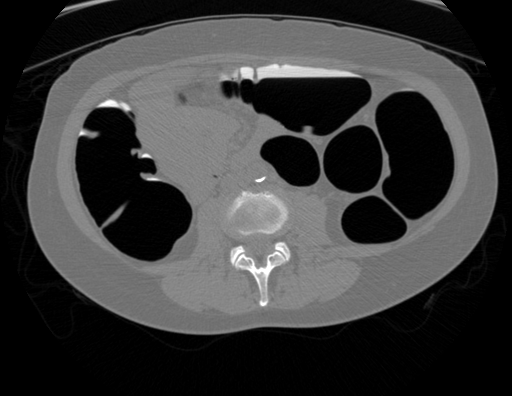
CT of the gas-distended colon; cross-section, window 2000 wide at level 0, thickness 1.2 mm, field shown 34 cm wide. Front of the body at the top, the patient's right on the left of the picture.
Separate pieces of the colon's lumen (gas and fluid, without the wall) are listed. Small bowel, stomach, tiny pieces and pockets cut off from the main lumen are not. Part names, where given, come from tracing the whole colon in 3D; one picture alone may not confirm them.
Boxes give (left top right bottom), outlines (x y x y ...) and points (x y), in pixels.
The fluid lies against the anterior wall of the bowel, so the patient is prone.
Level: about 3 cm above the iliac crests. 6 separate pieces of colon lumen.
Ascending colon, on the patient's right, at outline (106 100 123 102 131 109 132 114 124 114 133 123 139 147 131 147 129 153 136 154 138 159 152 160 155 168 153 173 140 171 139 176 145 181 158 178 174 187 190 207 186 230 165 255 154 260 127 254 103 232 121 215 127 201 98 225 81 192 76 169 80 132 85 132 88 139 100 135 84 124 93 107): 4.2 cm wide, under 5% fluid, tagged (710 HU), fluid at (93 100 131 113). Transverse colon, on the patient's left, at (220 64 370 134): 4.0 cm wide, about 20% fluid, tagged (640 HU), up to 13 mm deep, fluid at (220 64 358 83). Sigmoid colon, near the midline, at (261 136 319 185): 2.9 cm wide, gas only. Sigmoid colon, on the patient's left, at (324 126 381 192): 3.9 cm wide, no fluid. Descending colon, on the patient's left, at (342 196 405 242): 3.1 cm wide, filled with gas. Transverse colon, on the patient's left, at (376 92 453 218): 4.3 cm wide, filled with gas.
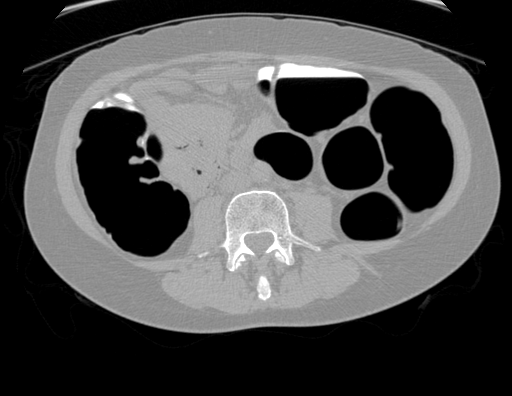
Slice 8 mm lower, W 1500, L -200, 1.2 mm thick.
8 separate pieces of colon lumen.
Ascending colon, on the patient's right, at outline (118 92 133 99 145 123 135 140 143 155 133 154 127 163 140 165 150 161 158 171 157 176 141 175 138 181 147 185 165 182 173 191 181 192 188 203 185 228 165 250 154 255 141 255 118 245 96 218 80 179 77 149 83 141 80 130 89 108): 4.7 cm wide, fluid fills about 5%, tagged (370 HU), fluid at (89 92 140 113). Ascending colon, on the patient's right, at (147 137 160 159): 0.9 cm wide, gas-filled, no fluid. Sigmoid colon, near the midline, at (254 133 311 179): 2.8 cm wide, gas only. Transverse colon, near the midline, at (258 66 271 89): 0.9 cm wide, 75% of it is fluid, tagged bright, near 780 HU, up to 11 mm deep, fluid at (258 66 271 81). Transverse colon, on the patient's left, at (275 63 367 135): 4.3 cm wide, fluid fills about 20%, contrast-tagged, about 710 HU, up to 11 mm deep, fluid at (276 63 362 79). Sigmoid colon, on the patient's left, at (323 127 382 188): 3.9 cm wide, filled with gas. Descending colon, on the patient's left, at (341 193 400 239): 3.1 cm wide, gas only. Transverse colon, on the patient's left, at (370 87 452 211): 4.3 cm wide, gas only.
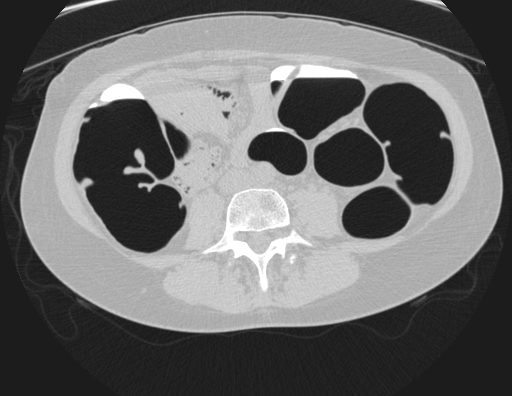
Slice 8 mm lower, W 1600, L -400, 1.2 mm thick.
8 separate pieces of colon lumen.
Ascending colon, on the patient's right, at outline (117 83 133 87 145 98 173 160 169 174 159 178 145 165 145 155 136 147 133 157 139 166 126 165 122 173 148 175 153 181 139 181 136 185 139 189 145 187 149 193 157 185 174 189 180 197 178 208 185 209 179 228 153 251 136 250 121 243 88 199 86 189 94 181 88 176 78 180 74 173 81 127 91 118 85 114 106 89): 4.1 cm wide, 5% of it is fluid, tagged (960 HU), fluid at (89 83 145 109). Ascending colon, on the patient's right, at outline (165 123 168 123 175 130 182 133 186 139 186 149 179 157 175 155 172 148 168 138): 1.1 cm wide, no fluid. Sigmoid colon, near the midline, at (248 132 306 174): 2.4 cm wide, gas, with bright residue at its wall. Transverse colon, near the midline, at (271 67 282 92): 0.8 cm wide, fluid fills about 70%, tagged bright, near 770 HU, up to 11 mm deep, fluid at (271 67 282 82). Transverse colon, on the patient's left, at (278 65 364 138): 4.0 cm wide, 15% of it is fluid, tagged (720 HU), up to 10 mm deep, fluid at (295 65 357 79). Sigmoid colon, on the patient's left, at (314 129 383 185): 3.7 cm wide, no fluid. Descending colon, on the patient's left, at (343 187 409 237): 3.3 cm wide, gas only. Transverse colon, on the patient's left, at (364 83 452 203): 4.0 cm wide, gas only.